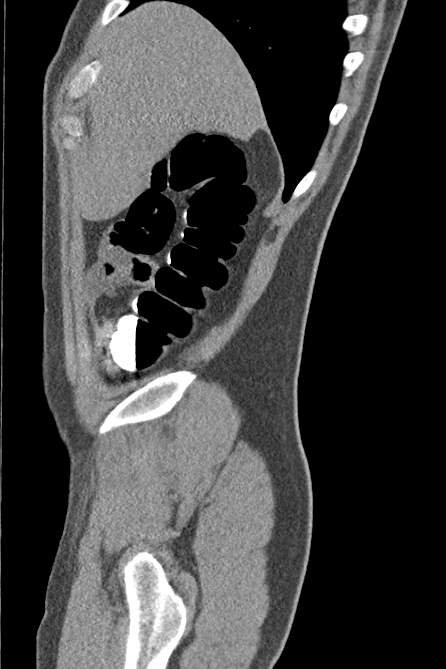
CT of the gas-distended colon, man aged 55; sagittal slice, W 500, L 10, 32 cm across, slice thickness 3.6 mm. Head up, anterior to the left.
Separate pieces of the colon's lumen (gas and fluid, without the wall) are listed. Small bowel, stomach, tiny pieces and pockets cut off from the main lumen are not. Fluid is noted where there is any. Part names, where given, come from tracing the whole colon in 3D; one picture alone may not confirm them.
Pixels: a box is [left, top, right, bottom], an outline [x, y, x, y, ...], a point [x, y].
Patient prone (lying on the front): fluid settles along the front wall.
The plane lies 11 cm right of the midline. The open lumen of the colon shows in 3 places.
| Part | Place | Width | Content |
| --- | --- | --- | --- |
| cecum near the ascending colon | outline [145, 292, 151, 292, 182, 310, 187, 316, 187, 325, 180, 335, 174, 330, 164, 332, 168, 341, 160, 344, 153, 360, 140, 367, 126, 368, 113, 357, 112, 337, 122, 318, 136, 318, 151, 327, 155, 326, 149, 318, 133, 308, 134, 299] | 3.3 cm | about 35% fluid, tagged bright, near 1600 HU, up to 20 mm deep, fluid at [133, 298, 139, 312] and [111, 318, 138, 368] |
| hepatic flexure running into the ascending colon | outline [193, 135, 201, 135, 202, 144, 209, 136, 222, 137, 236, 148, 244, 171, 238, 185, 249, 189, 253, 204, 248, 212, 238, 210, 246, 218, 245, 222, 235, 224, 242, 230, 241, 237, 227, 241, 234, 248, 233, 253, 215, 258, 224, 271, 223, 280, 215, 287, 201, 285, 198, 305, 189, 306, 162, 293, 152, 280, 157, 279, 163, 268, 190, 280, 184, 270, 172, 264, 172, 251, 182, 245, 202, 250, 185, 238, 187, 229, 201, 229, 189, 224, 191, 200, 223, 173, 207, 175, 182, 188, 171, 186, 173, 153] | 3.3 cm | gas-filled; some tagged residue lies along the wall |
| hepatic flexure | [152, 163, 164, 188] | 0.9 cm | gas |